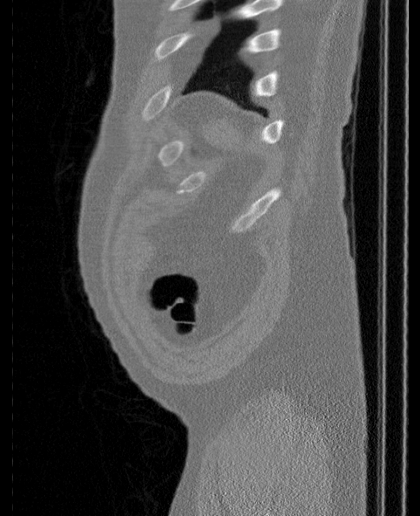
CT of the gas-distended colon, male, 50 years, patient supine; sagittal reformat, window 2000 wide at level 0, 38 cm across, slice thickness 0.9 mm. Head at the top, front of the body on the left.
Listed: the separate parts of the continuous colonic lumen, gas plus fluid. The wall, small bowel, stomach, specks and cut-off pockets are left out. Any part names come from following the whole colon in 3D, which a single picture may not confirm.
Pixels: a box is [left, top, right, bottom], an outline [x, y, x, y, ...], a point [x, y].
The plane lies 15 cm left of the midline. The open lumen of the colon shows in 2 places.
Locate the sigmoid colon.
Sigmoid colon near the descending colon, [152, 275, 196, 320], 2.3 cm wide, gas-filled, no fluid; [178, 323, 191, 332], 0.7 cm wide, filled with gas.